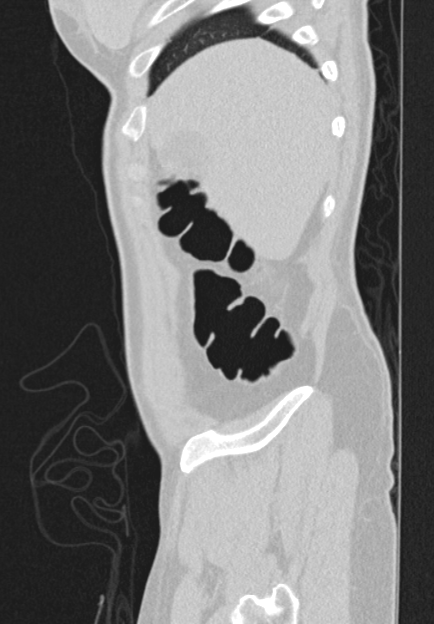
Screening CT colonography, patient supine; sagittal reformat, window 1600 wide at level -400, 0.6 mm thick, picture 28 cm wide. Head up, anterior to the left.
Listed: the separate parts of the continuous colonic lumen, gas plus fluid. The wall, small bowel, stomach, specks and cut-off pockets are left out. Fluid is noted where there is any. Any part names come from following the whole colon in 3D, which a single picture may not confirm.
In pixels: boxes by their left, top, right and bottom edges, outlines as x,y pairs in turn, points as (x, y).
The plane lies 11 cm right of the midline. Colon lumen: 3 pieces.
1. Colon: outline (179,181,196,183,196,186,189,188,189,195,202,194,205,199,203,207,215,213,230,230,231,238,222,259,200,259,185,251,180,240,192,227,192,221,173,236,159,228,160,218,172,207,163,208,158,194); 2.7 cm wide.
2. Colon: outline (199,270,210,270,239,285,240,295,226,305,226,310,243,304,249,296,259,300,264,313,249,337,253,338,267,319,274,318,278,327,273,337,276,339,284,331,293,349,291,354,253,380,242,378,241,368,231,379,220,366,215,368,207,354,215,333,212,330,202,345,194,330,194,274); 2.6 cm wide.
3. Colon: (l=229, t=240, r=253, b=271); 1.5 cm wide.